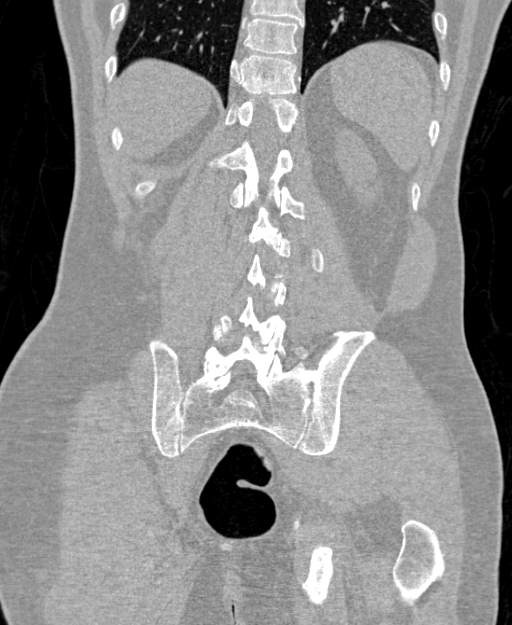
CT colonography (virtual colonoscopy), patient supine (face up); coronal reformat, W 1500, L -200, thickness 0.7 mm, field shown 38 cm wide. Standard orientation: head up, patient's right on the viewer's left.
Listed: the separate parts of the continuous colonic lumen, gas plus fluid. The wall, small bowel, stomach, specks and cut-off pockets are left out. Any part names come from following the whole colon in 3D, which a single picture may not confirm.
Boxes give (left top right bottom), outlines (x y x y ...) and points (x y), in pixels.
One piece of colon lumen.
| Part | Side | Place | Width | Content |
| --- | --- | --- | --- | --- |
| rectum near the sigmoid colon | near the midline | (200 445 275 537) | 3.8 cm | gas-filled, no fluid |